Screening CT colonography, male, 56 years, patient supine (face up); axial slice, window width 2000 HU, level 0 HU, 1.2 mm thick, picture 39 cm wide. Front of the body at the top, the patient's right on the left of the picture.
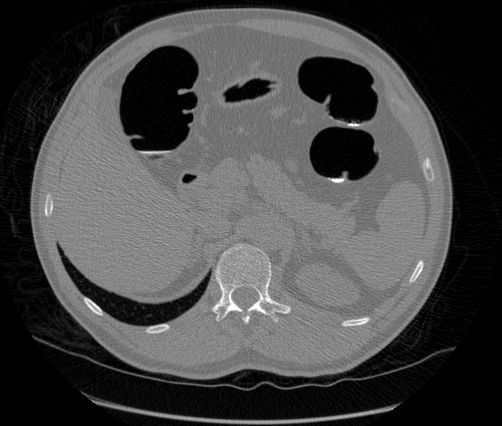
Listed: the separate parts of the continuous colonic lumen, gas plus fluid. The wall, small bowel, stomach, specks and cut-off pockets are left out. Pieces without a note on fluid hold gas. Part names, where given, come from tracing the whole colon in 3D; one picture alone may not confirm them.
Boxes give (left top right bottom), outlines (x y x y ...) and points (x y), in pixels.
Level: about 12 cm above the top of the iliac crests. Colon lumen: 3 pieces.
Right colic (hepatic) flexure, on the patient's right, at (120 46 197 149): 4.6 cm wide, gas, with bright residue at its wall. Transverse colon near the splenic flexure, on the patient's left, at (299 57 376 122): 3.2 cm wide. Descending colon, on the patient's left, at (310 127 377 182): 3.5 cm wide, 5% of it is fluid, tagged (660 HU), up to 5 mm deep, fluid at (326 176 345 182).